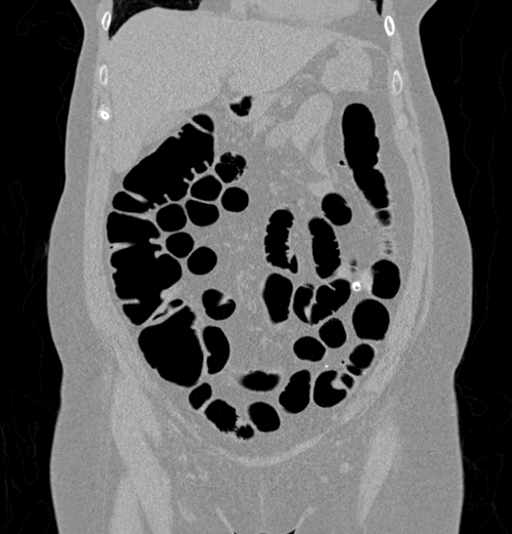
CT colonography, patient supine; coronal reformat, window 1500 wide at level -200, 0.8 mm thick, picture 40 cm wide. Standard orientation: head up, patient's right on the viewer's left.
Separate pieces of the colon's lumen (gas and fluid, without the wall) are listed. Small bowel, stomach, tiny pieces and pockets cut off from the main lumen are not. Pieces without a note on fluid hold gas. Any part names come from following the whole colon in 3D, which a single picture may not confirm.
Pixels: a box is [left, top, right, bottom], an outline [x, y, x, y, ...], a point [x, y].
11 separate pieces of colon lumen.
| Part | Side | Place | Width |
| --- | --- | --- | --- |
| ascending colon near the cecum | on the patient's right | outline [112, 212, 151, 222, 158, 236, 149, 237, 148, 242, 160, 246, 153, 251, 153, 256, 157, 259, 167, 254, 180, 266, 180, 277, 159, 292, 161, 301, 139, 324, 131, 320, 123, 306, 139, 304, 140, 300, 120, 297, 116, 291, 113, 274, 118, 270, 112, 264, 112, 255, 134, 244, 109, 240, 107, 223] | 3.6 cm |
| ascending colon near the hepatic flexure | on the patient's right | outline [186, 124, 210, 134, 213, 155, 210, 165, 206, 159, 202, 161, 206, 167, 203, 171, 198, 172, 192, 166, 189, 169, 192, 178, 182, 178, 188, 184, 185, 194, 172, 200, 164, 193, 165, 202, 153, 202, 152, 208, 141, 212, 114, 207, 114, 197, 120, 192, 144, 204, 148, 201, 140, 193, 126, 189, 124, 179, 169, 137, 180, 138, 179, 132, 184, 131, 182, 127] | 3.3 cm |
| cecum | on the patient's right | outline [185, 306, 194, 317, 189, 327, 193, 330, 202, 355, 199, 375, 190, 385, 163, 377, 148, 362, 139, 344, 139, 336, 144, 329, 161, 324] | 4.0 cm |
| hepatic flexure running into the ascending colon | on the patient's right | [193, 115, 212, 130] | 0.8 cm |
| sigmoid colon | near the midline | [264, 274, 291, 322] | 2.0 cm |
| sigmoid colon | on the patient's left | [314, 371, 345, 406] | 1.7 cm |
| sigmoid colon | on the patient's left | [342, 375, 352, 386] | 0.6 cm |
| transverse colon near the left colic (splenic) flexure | on the patient's left | outline [353, 104, 364, 106, 374, 124, 373, 135, 377, 138, 378, 149, 375, 153, 377, 160, 372, 168, 381, 174, 384, 181, 387, 204, 383, 207, 374, 206, 366, 197, 346, 157, 343, 116, 347, 107] | 2.5 cm |
| sigmoid colon | on the patient's left | outline [361, 344, 367, 344, 370, 346, 373, 355, 368, 365, 361, 367, 359, 369, 360, 372, 358, 374, 355, 374, 348, 369, 349, 366, 355, 366, 350, 359, 350, 356, 355, 351, 355, 348, 357, 348] | 1.4 cm |
| sigmoid-descending junction | on the patient's left | [353, 299, 388, 338] | 2.7 cm |
| transverse colon | on the patient's left | [372, 260, 399, 297] | 2.0 cm |